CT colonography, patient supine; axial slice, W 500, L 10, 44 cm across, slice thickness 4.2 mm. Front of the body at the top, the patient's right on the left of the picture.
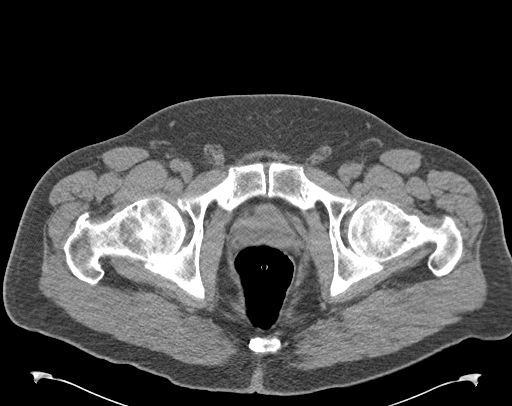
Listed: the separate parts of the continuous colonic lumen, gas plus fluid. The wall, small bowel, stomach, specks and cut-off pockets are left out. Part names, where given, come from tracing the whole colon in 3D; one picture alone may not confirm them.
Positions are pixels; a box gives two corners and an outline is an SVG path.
Height: about 16 cm below the top of the iliac crests. Colon lumen: one piece.
1. Rectum, near the midline: x1=236 y1=248 x2=292 y2=326; 4.1 cm wide; gas only.
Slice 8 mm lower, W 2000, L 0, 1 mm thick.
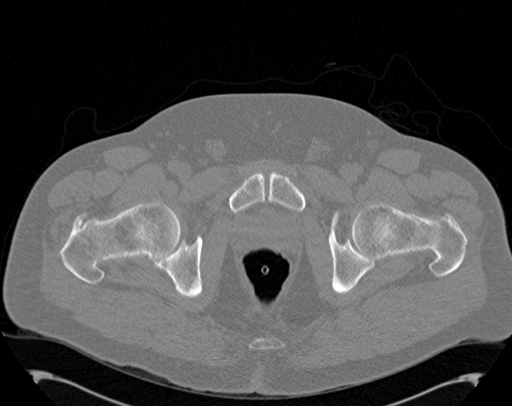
Colon lumen: one piece.
1. Rectum, near the midline: x1=243 y1=251 x2=288 y2=300; 3.2 cm wide; gas only.
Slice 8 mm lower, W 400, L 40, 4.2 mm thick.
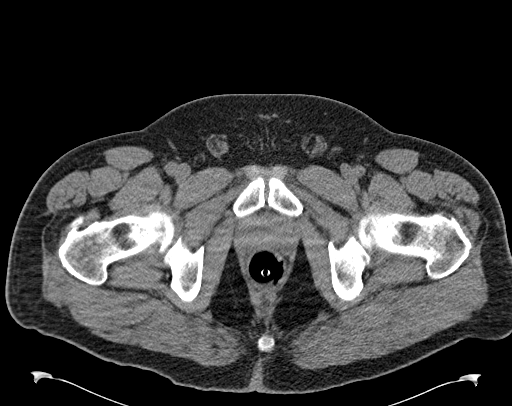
Colon lumen: one piece.
1. Rectum, near the midline: outline M263 255H269L275 261L276 264L279 265L278 275L276 272L272 273L267 265H264L260 269L258 276L252 273V262L255 258Z; 1.0 cm wide; no fluid.